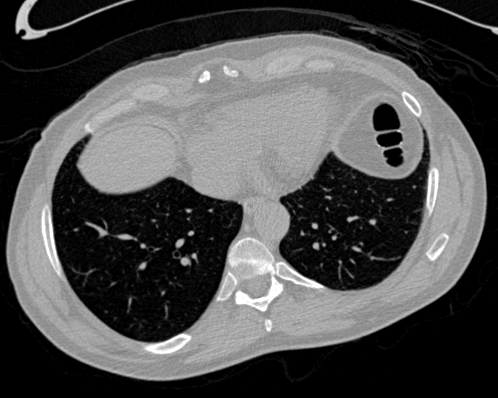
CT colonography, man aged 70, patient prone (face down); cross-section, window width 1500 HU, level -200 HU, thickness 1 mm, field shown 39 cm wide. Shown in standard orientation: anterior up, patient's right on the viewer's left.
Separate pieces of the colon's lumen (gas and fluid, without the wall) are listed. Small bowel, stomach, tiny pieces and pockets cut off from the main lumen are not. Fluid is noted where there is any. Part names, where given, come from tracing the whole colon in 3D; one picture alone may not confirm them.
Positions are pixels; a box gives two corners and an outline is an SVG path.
The slice lies about 20 cm above the iliac crests. 3 separate pieces of colon lumen.
1. Left colic (splenic) flexure, on the patient's left: x1=373 y1=104 x2=399 y2=130; 1.8 cm wide.
2. Left colic (splenic) flexure, on the patient's left: x1=377 y1=132 x2=401 y2=146; 0.9 cm wide.
3. Left colic (splenic) flexure, on the patient's left: x1=384 y1=148 x2=401 y2=165; 1.0 cm wide.